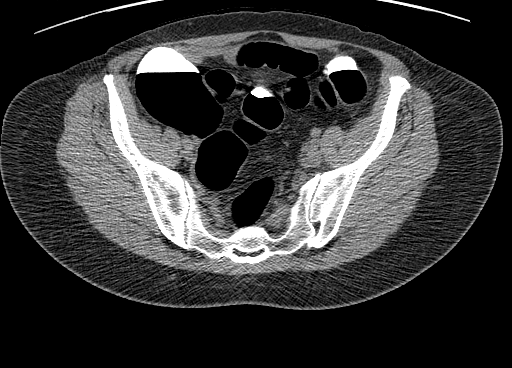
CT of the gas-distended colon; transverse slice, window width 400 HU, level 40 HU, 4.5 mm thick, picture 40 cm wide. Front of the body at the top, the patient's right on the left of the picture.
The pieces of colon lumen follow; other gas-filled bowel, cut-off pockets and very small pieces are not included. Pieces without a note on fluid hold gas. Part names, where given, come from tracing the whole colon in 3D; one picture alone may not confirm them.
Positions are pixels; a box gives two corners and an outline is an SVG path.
Patient prone: fluid settles along the anterior wall.
Height: about 7 cm below the iliac crests. 7 separate pieces of colon lumen.
1. Cecum, on the patient's right: x1=137 y1=48 x2=220 y2=136; 4.8 cm wide; 25% of it is fluid, tagged bright, near 1250 HU, up to 22 mm deep, fluid at x1=137 y1=48 x2=197 y2=75.
2. Sigmoid colon, on the patient's right: x1=196 y1=132 x2=245 y2=188; 3.1 cm wide.
3. Upper rectum or lowest sigmoid colon, near the midline: outline M264 180H267L271 186L263 206L251 221L244 223L238 221L235 213L236 208L234 207L236 201L251 186Z; 1.9 cm wide.
4. Sigmoid colon, near the midline: x1=236 y1=122 x2=262 y2=140; 1.1 cm wide.
5. Sigmoid colon, near the midline: outline M256 88L263 89L268 94L269 99L281 110L282 114L280 121L270 128L262 125L244 111L246 98Z; 2.1 cm wide; about 15% fluid, tagged bright, near 2570 HU, up to 9 mm deep, fluid at x1=251 y1=88 x2=268 y2=99.
6. Sigmoid colon, on the patient's left: x1=322 y1=86 x2=333 y2=102; 0.7 cm wide.
7. Sigmoid colon, on the patient's left: x1=329 y1=57 x2=362 y2=100; 2.1 cm wide; 35% of it is fluid, contrast-tagged, about 1040 HU, up to 13 mm deep, fluid at x1=329 y1=57 x2=357 y2=73.